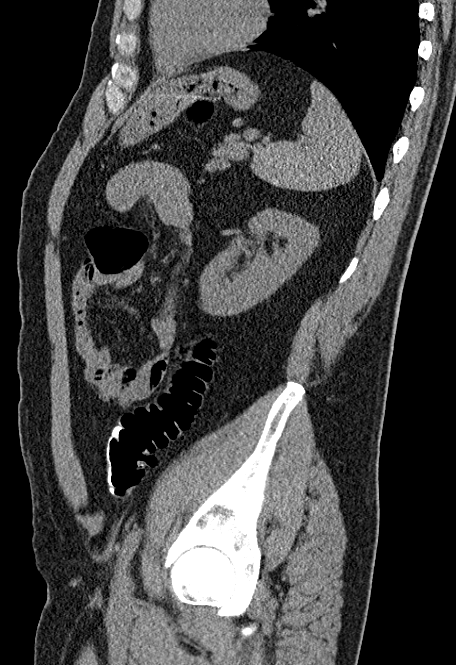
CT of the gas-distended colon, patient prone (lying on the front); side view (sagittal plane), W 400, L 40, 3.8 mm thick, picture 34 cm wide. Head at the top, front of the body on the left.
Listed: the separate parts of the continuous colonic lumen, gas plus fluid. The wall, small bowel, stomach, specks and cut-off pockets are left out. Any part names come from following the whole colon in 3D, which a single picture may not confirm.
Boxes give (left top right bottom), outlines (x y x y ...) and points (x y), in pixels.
The plane lies 7 cm left of the midline. The open lumen of the colon shows in 4 places.
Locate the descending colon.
(198 348 212 362), 0.4 cm wide, gas-filled, no fluid.
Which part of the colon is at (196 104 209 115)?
Splenic flexure, 0.7 cm wide, no fluid.
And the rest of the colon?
Transverse colon, (86 228 146 271), 2.6 cm wide, filled with gas.
Sigmoid-descending junction, outline (190 363 207 367 209 377 190 373 203 388 188 388 199 396 196 405 182 400 195 411 188 426 183 429 172 417 175 436 162 429 164 445 150 437 154 449 145 445 140 450 154 462 136 459 133 470 141 475 128 486 111 485 107 448 112 440 121 442 123 417 135 417 139 410 150 414 152 406 163 412 160 401 174 394 175 380), 2.1 cm wide, gas, with bright residue at its wall.